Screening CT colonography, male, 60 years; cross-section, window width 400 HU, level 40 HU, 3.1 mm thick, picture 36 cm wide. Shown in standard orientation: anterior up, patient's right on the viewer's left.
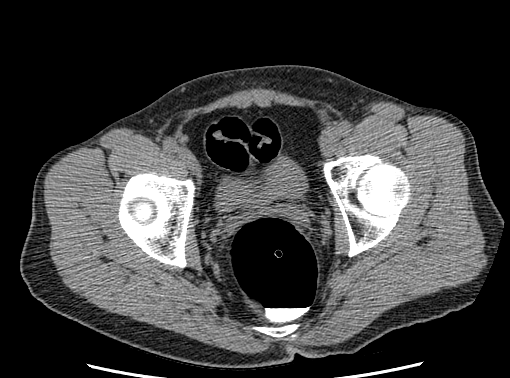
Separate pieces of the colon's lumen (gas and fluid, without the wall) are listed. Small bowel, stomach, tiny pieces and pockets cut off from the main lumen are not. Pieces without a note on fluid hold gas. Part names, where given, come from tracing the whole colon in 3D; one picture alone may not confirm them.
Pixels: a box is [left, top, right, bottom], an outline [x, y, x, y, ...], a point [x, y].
Position: supine (face up), as the fluid layers on the back side.
The slice lies about 12 cm below the top of the iliac crests. The open lumen of the colon shows in one place.
| Part | Side | Place | Width | Content |
| --- | --- | --- | --- | --- |
| rectum | near the midline | [233, 219, 315, 322] | 5.3 cm | about 10% fluid, tagged (1030 HU), up to 12 mm deep, fluid at [266, 306, 308, 322] |